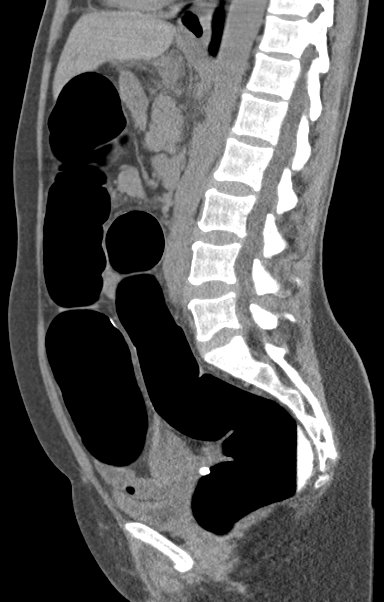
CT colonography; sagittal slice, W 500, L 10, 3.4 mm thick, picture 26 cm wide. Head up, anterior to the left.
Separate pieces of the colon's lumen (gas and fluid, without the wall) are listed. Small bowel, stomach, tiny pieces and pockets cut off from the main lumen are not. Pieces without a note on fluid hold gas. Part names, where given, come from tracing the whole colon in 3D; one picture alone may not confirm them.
In pixels: boxes by their left, top, right and bottom edges, outlines as x,y pairs in turn, points as (x, y).
Position: supine, as the fluid layers on the back side.
The plane lies in the midline. Colon lumen: 5 pieces.
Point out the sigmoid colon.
(l=107, t=212, r=163, b=271), 3.8 cm wide; stretch from the rectum to the sigmoid colon, outline (143,275,151,276,157,283,163,305,174,325,181,329,197,367,197,379,207,375,274,403,295,426,301,427,303,436,309,440,311,472,301,491,252,508,222,531,210,530,200,523,194,500,201,480,209,478,214,466,236,459,225,450,236,427,217,438,195,437,171,424,155,408,138,349,117,311,121,283), 5.2 cm wide, fluid fills about 5%, contrast-tagged, about 390 HU, up to 14 mm deep, fluid at (l=293, t=427, r=312, b=492).
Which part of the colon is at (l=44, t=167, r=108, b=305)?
Transverse colon, 4.0 cm wide.
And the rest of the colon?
Stretch from the ascending colon to the cecum, (l=46, t=312, r=145, b=463), 5.3 cm wide.
Transverse colon, (l=49, t=74, r=124, b=158), 4.4 cm wide.